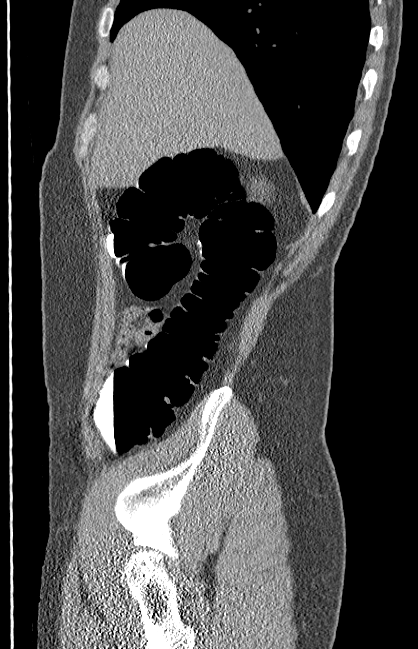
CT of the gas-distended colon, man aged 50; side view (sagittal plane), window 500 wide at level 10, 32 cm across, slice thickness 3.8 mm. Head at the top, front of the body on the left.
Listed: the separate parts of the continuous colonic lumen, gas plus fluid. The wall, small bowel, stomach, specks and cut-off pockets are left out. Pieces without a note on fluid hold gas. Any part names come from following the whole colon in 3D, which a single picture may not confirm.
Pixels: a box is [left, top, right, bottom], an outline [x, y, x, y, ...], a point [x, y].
The fluid lies against the anterior wall of the bowel, so the patient is prone (face down).
The plane lies 10 cm right of the midline. The open lumen of the colon shows in 2 places.
1. Colon: outline [243, 201, 270, 218, 269, 229, 253, 232, 272, 235, 271, 261, 262, 269, 248, 268, 257, 277, 212, 334, 214, 349, 200, 356, 205, 368, 195, 381, 183, 375, 192, 387, 186, 399, 174, 404, 162, 396, 172, 418, 157, 435, 149, 425, 145, 440, 113, 448, 94, 417, 106, 381, 117, 370, 132, 371, 126, 360, 150, 353, 149, 343, 160, 333, 175, 336, 164, 328, 176, 319, 177, 308, 193, 314, 182, 302, 186, 295, 207, 301, 192, 290, 195, 281, 204, 285, 200, 274, 213, 276, 202, 268, 209, 259, 201, 227, 225, 220, 211, 215, 220, 205]; 4.6 cm wide; 5% of it is fluid, contrast-tagged, about 1090 HU, up to 17 mm deep, fluid at [94, 372, 116, 448].
2. Colon: outline [197, 150, 231, 163, 241, 195, 230, 199, 238, 190, 231, 189, 219, 201, 214, 194, 215, 204, 202, 216, 187, 210, 175, 217, 182, 221, 178, 231, 166, 225, 174, 238, 144, 244, 169, 253, 181, 245, 189, 266, 159, 297, 141, 297, 122, 274, 122, 264, 135, 258, 123, 259, 132, 252, 112, 256, 107, 247, 115, 233, 109, 230, 112, 222, 132, 221, 118, 214, 118, 202, 132, 188, 145, 195, 141, 177, 160, 160, 169, 159, 175, 169, 178, 155, 189, 163]; 3.6 cm wide; under 5% fluid, tagged (970 HU), up to 8 mm deep, fluid at [107, 234, 116, 256] and [122, 263, 127, 276].